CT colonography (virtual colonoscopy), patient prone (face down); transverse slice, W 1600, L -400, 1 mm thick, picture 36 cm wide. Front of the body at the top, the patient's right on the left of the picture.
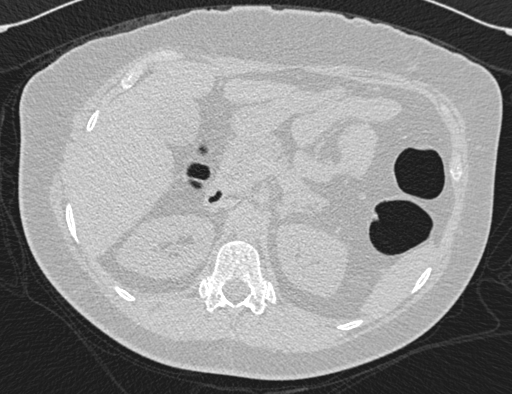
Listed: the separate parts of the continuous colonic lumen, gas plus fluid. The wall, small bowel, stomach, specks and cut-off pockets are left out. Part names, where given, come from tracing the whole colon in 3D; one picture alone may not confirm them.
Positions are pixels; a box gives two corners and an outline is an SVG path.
Height: about 15 cm above the iliac crests. 3 separate pieces of colon lumen.
1. Right colic (hepatic) flexure, on the patient's right: x1=188 y1=164 x2=208 y2=179; 0.9 cm wide; no fluid.
2. Descending colon near the splenic flexure, on the patient's left: x1=370 y1=201 x2=431 y2=254; 3.4 cm wide; no fluid.
3. Transverse colon near the splenic flexure, on the patient's left: x1=395 y1=148 x2=443 y2=198; 3.2 cm wide; filled with gas.